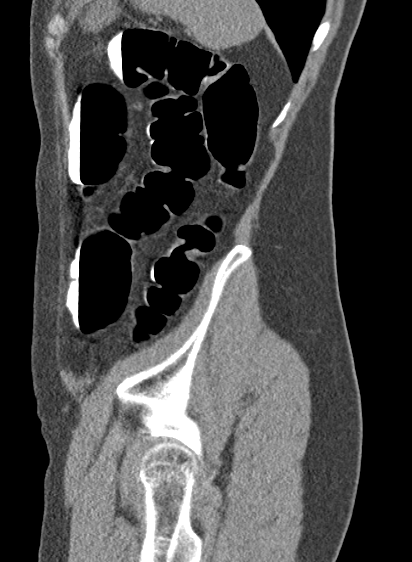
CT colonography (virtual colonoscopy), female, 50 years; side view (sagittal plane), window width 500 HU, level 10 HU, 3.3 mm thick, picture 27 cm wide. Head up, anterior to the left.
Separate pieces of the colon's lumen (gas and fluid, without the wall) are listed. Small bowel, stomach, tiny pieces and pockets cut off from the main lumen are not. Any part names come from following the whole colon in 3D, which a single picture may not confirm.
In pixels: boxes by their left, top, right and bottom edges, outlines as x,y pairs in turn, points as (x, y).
Position: prone (lying on the front), as the fluid layers on the front side.
The plane lies 9 cm left of the midline. 9 separate pieces of colon lumen.
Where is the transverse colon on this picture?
(l=67, t=234, r=130, b=330), 3.8 cm wide, 15% of it is fluid, tagged (810 HU), up to 9 mm deep, fluid at (l=67, t=251, r=80, b=324); (l=68, t=85, r=124, b=184), 3.4 cm wide, 20% of it is fluid, tagged bright, near 910 HU, up to 11 mm deep, fluid at (l=68, t=97, r=83, b=184); outline (182,96,192,99,195,105,181,116,199,114,200,129,196,134,202,139,199,145,207,158,207,168,194,178,182,176,192,190,182,211,174,212,164,201,161,207,166,217,154,229,142,229,135,236,127,236,111,224,112,217,124,216,125,198,129,193,138,196,138,189,147,191,145,179,149,174,174,172,170,164,159,163,153,157,158,139,147,133,147,127,160,119,153,106,161,101,178,101), 2.8 cm wide, gas only.
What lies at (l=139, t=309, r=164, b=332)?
Sigmoid-descending junction, 1.3 cm wide, no fluid.
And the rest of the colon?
Splenic flexure, (l=107, t=30, r=166, b=85), 2.3 cm wide, about 20% fluid, tagged bright, near 940 HU, up to 11 mm deep, fluid at (l=107, t=33, r=123, b=78).
Splenic flexure, (l=148, t=85, r=164, b=96), 0.6 cm wide, gas-filled, no fluid.
Descending colon near the sigmoid colon, outline (191,226,199,226,208,232,213,237,213,244,209,250,202,250,195,245,181,249,183,257,195,265,197,271,187,290,170,291,179,299,176,307,170,313,166,313,152,306,149,301,149,294,153,290,164,289,162,283,156,279,156,265,163,258,169,259,176,248,187,244,187,238,179,235,179,231,183,227), 2.2 cm wide, gas only.
Splenic flexure, (l=169, t=39, r=210, b=93), 2.3 cm wide, filled with gas.
Descending colon, (l=204, t=66, r=256, b=186), 3.4 cm wide, filled with gas.